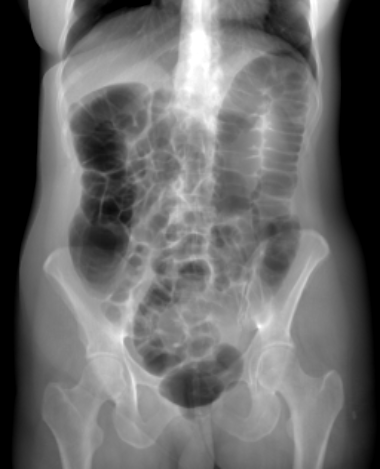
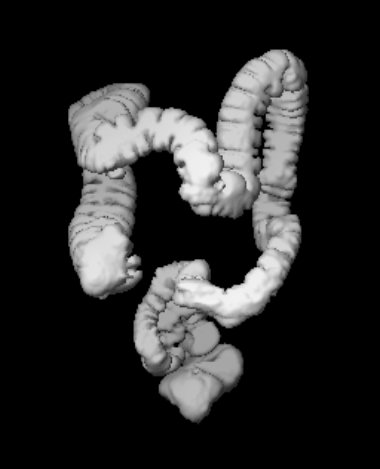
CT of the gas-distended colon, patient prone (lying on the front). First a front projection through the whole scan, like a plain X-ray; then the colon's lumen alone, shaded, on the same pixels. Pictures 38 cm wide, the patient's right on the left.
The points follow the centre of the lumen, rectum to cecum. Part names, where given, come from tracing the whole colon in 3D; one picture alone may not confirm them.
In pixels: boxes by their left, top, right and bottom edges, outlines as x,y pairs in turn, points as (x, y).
Rectum: (190, 413) -> (186, 388) -> (213, 380) -> (228, 373).
Upper rectum or lowest sigmoid colon: (228, 373) -> (218, 359) -> (191, 349).
Sigmoid colon: (191, 349) -> (207, 337) -> (199, 311) -> (169, 313) -> (166, 346) -> (164, 367) -> (154, 357) -> (143, 326) -> (158, 294) -> (188, 271) -> (190, 276) -> (189, 293) -> (226, 306) -> (260, 289) -> (275, 267).
Sigmoid-descending junction: (275, 267) -> (287, 242) -> (269, 237) -> (265, 228).
Descending colon: (265, 228) -> (268, 191) -> (280, 162) -> (286, 126) -> (287, 87) -> (289, 78).
Left colic (splenic) flexure: (289, 78) -> (262, 70) -> (250, 82).
Transverse colon: (250, 82) -> (237, 121) -> (234, 159) -> (235, 196) -> (209, 197) -> (199, 166) -> (188, 136) -> (152, 133) -> (118, 151) -> (100, 156) -> (101, 127) -> (129, 110).
Right colic (hepatic) flexure: (129, 110) -> (111, 104) -> (93, 126).
Ascending colon: (93, 126) -> (104, 159) -> (111, 196) -> (109, 207).
Cecum-ascending junction: (109, 207) -> (105, 237).
Cecum: (105, 237) -> (98, 250) -> (102, 251).
The colon measures 176 cm along its middle. It holds 1,770 mL of gas and 100 mL of fluid. The largest share of the fluid, 40 mL, is in the sigmoid colon. The lumen is widest in the rectum (3.9 cm). Above the top of the iliac crests, the splenic flexure rises 16 cm and the hepatic flexure 12 cm.